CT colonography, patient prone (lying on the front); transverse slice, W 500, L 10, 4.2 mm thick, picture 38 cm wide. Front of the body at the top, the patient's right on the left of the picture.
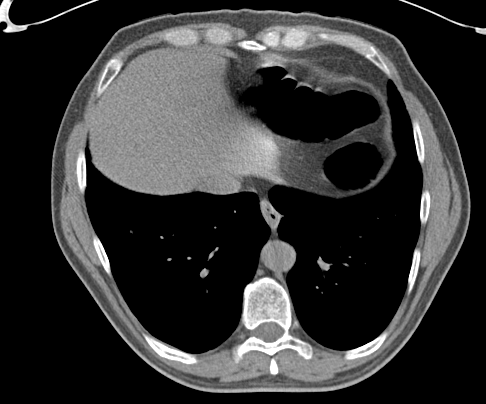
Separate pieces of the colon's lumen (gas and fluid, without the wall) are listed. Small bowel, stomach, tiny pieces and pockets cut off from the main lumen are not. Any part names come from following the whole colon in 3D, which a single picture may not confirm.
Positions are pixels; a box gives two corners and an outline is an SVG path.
Height: about 23 cm above the top of the iliac crests. Colon lumen: 2 pieces.
Colon, on the patient's left, at outline M270 69L283 70V75L276 77L277 84L286 80L294 82L291 96L297 89H309L311 103L318 94L328 100L330 107L338 97L356 92L371 99L376 111L367 121L334 137L291 135L281 131L273 117Z: 3.0 cm wide, gas only. Colon, on the patient's left, at x1=326 y1=145 x2=377 y2=184: 2.8 cm wide, gas-filled, no fluid.
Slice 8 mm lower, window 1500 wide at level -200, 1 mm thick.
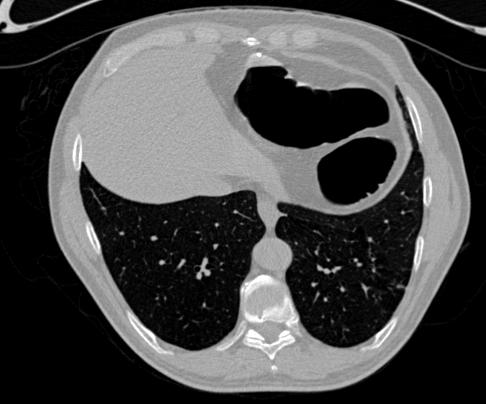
The open lumen of the colon shows in 2 places.
Colon, on the patient's left, at outline M255 53L278 61L286 72L283 78L295 82L296 88L330 94L348 84L364 86L384 100L387 120L336 141L308 147L284 145L262 136L235 96Z: 4.7 cm wide, about 5% fluid, near 160 HU, up to 13 mm deep, fluid at x1=248 y1=53 x2=281 y2=68 and x1=343 y1=84 x2=364 y2=88. Colon, on the patient's left, at x1=318 y1=137 x2=395 y2=203: 4.2 cm wide, filled with gas.
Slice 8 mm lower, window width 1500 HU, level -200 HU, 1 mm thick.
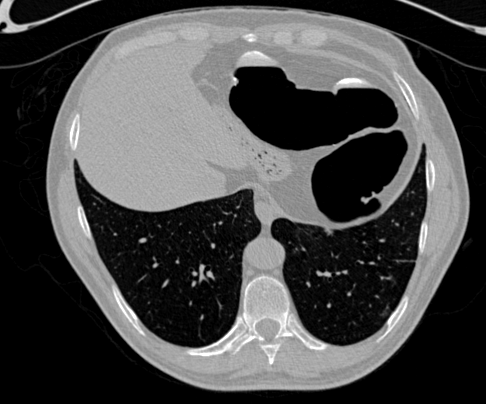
The open lumen of the colon shows in 2 places.
Colon, on the patient's left, at outline M247 51H260L272 58L298 90L330 92L335 96L339 80L362 79L392 101L396 119L386 127H363L331 144L303 149L272 144L256 135L230 105L231 89L239 83L236 64Z: 4.8 cm wide, about 10% fluid, near 180 HU, up to 15 mm deep, fluid at x1=236 y1=51 x2=278 y2=69 and x1=336 y1=78 x2=376 y2=90. Colon, on the patient's left, at x1=312 y1=131 x2=406 y2=221: 4.3 cm wide, filled with gas.